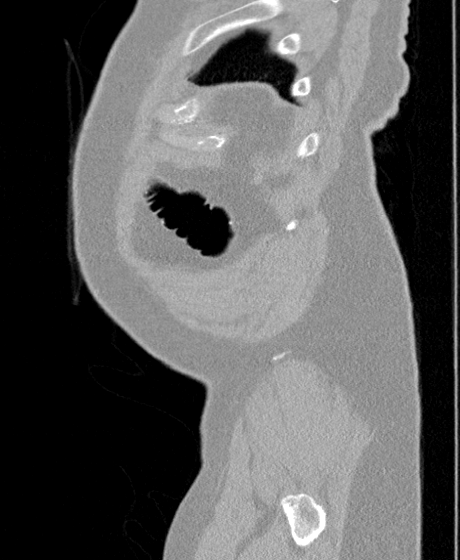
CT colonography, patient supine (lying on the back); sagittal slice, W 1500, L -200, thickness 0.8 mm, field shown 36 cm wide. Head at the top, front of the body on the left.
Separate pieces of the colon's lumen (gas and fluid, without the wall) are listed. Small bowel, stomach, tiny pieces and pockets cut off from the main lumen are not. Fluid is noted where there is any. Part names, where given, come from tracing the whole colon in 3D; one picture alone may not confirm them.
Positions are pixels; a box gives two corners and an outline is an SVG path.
The plane lies 15 cm left of the midline. The open lumen of the colon shows in one place.
| Part | Place | Width |
| --- | --- | --- |
| descending colon | outline M160 186L177 195L194 193L204 200L202 205H208L209 210L215 208L224 212L231 233L219 253L203 254L201 249L192 247L186 235L181 237L176 232L177 227H168L165 218L158 215L162 206L155 210L151 208L155 200L149 201L157 195L154 188Z | 3.2 cm |